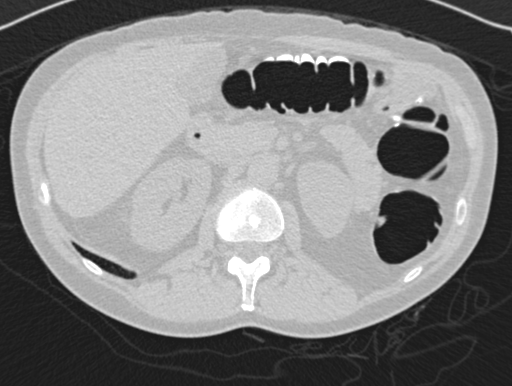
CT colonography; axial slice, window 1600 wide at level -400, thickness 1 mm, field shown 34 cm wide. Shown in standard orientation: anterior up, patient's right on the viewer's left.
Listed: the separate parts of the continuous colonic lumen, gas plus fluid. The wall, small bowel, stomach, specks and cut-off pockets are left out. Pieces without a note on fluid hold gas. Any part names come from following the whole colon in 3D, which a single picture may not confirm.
Boxes give (left top right bottom), outlines (x y x y ...) and points (x y), in pixels.
The fluid lies against the anterior wall of the bowel, so the patient is prone (lying on the front).
Level: about 11 cm above the top of the iliac crests. The open lumen of the colon shows in 5 places.
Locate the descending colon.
On the patient's left, (374 191 441 262), 3.1 cm wide.
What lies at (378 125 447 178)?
Transverse colon, 3.1 cm wide.
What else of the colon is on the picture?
Transverse colon, on the patient's left, (222 54 367 112), 3.4 cm wide, about 10% fluid, tagged bright, near 740 HU, fluid at (265 54 347 66).
Transverse colon, on the patient's left, (404 107 434 121), 0.9 cm wide.
Transverse colon, on the patient's left, (436 115 447 129), 0.6 cm wide.